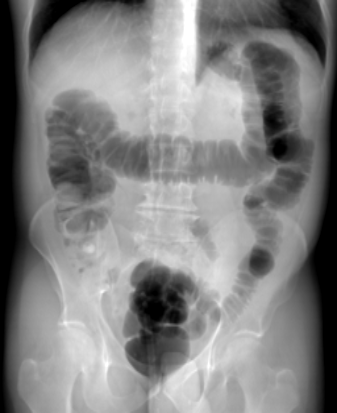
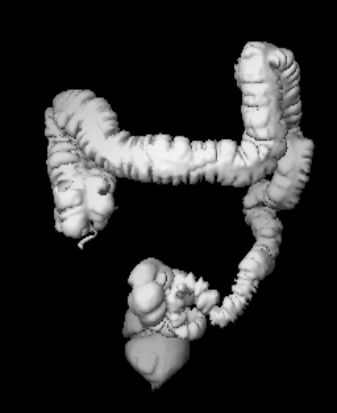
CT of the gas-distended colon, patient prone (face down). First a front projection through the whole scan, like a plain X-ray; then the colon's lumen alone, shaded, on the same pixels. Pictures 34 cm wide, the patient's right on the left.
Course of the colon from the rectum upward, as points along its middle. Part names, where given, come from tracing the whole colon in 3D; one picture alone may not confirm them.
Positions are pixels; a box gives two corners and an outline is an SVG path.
Rectum: (x=158, y=381) -> (x=170, y=351) -> (x=150, y=334) -> (x=150, y=316).
Upper rectum or lowest sigmoid colon: (x=150, y=316) -> (x=164, y=292) -> (x=173, y=282).
Sigmoid colon: (x=173, y=282) -> (x=147, y=274) -> (x=146, y=298) -> (x=159, y=320) -> (x=193, y=320) -> (x=191, y=333) -> (x=176, y=310) -> (x=192, y=285) -> (x=215, y=314) -> (x=244, y=292) -> (x=261, y=264) -> (x=263, y=256) -> (x=266, y=249).
Sigmoid-descending junction: (x=266, y=249) -> (x=259, y=217) -> (x=269, y=196) -> (x=283, y=192).
Descending colon: (x=283, y=192) -> (x=294, y=158) -> (x=285, y=148) -> (x=276, y=122) -> (x=279, y=100) -> (x=277, y=75).
Left colic (splenic) flexure: (x=277, y=75) -> (x=266, y=55) -> (x=257, y=86).
Transverse colon: (x=257, y=86) -> (x=264, y=124) -> (x=254, y=160) -> (x=218, y=162) -> (x=178, y=165) -> (x=142, y=159) -> (x=107, y=150) -> (x=98, y=134).
Hepatic flexure: (x=98, y=134) -> (x=80, y=113) -> (x=65, y=137).
Ascending colon: (x=65, y=137) -> (x=73, y=152).
Upper cecum or lowest ascending colon: (x=73, y=152) -> (x=74, y=181).
Cecum: (x=74, y=181) -> (x=79, y=210).
The colon measures 145 cm along its middle. It holds 1,360 mL of gas and 50 mL of fluid. Most fluid lies in the cecum (20 mL). The lumen is widest in the rectum (4.4 cm). The splenic flexure is 14 cm and the hepatic flexure 8 cm above the top of the iliac crests.